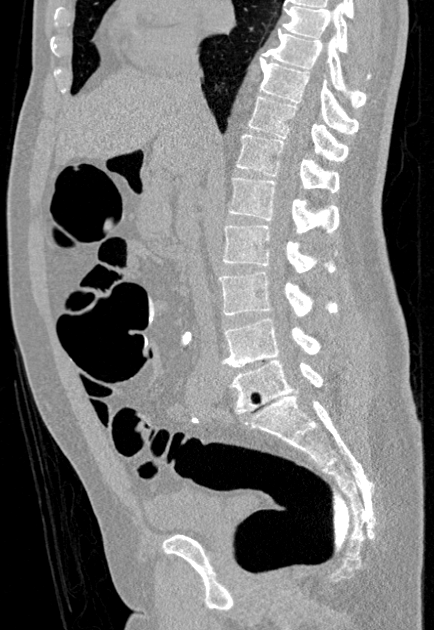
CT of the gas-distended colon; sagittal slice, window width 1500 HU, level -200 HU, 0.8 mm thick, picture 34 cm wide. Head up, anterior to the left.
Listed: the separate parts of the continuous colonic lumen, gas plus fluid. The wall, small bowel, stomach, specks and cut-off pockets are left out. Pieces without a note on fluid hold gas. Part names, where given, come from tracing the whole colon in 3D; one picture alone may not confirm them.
In pixels: boxes by their left, top, right and bottom edges, outlines as x,y pairs in turn, points as (x, y).
The fluid lies against the posterior wall of the bowel, so the patient is supine (lying on the back).
The plane lies in the midline. The open lumen of the colon shows in 8 places.
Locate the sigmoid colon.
(l=112, t=408, r=142, b=456), 2.0 cm wide; (l=138, t=462, r=156, b=477), 1.1 cm wide; (l=151, t=430, r=168, b=455), 1.1 cm wide.
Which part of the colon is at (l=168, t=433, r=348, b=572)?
Rectum near the sigmoid colon, 5.0 cm wide, 5% of it is fluid, contrast-tagged, about 990 HU, up to 14 mm deep, fluid at (l=331, t=492, r=348, b=549).
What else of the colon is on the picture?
Transverse colon near the hepatic flexure, (l=50, t=164, r=121, b=242), 4.5 cm wide.
Transverse colon, (l=54, t=229, r=72, b=246), 0.8 cm wide.
Cecum, (l=57, t=283, r=153, b=382), 4.8 cm wide, a little fluid, contrast-tagged, about 460 HU, up to 5 mm deep, fluid at (l=148, t=297, r=153, b=324) and (l=143, t=337, r=148, b=346).
Cecum, (l=66, t=292, r=93, b=309), 1.3 cm wide.